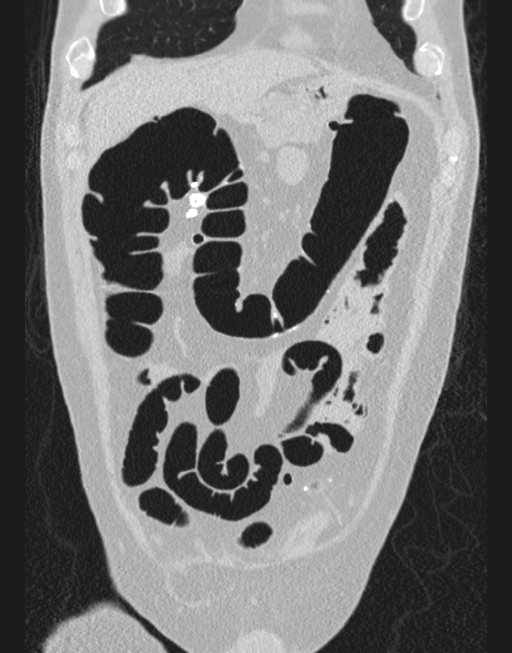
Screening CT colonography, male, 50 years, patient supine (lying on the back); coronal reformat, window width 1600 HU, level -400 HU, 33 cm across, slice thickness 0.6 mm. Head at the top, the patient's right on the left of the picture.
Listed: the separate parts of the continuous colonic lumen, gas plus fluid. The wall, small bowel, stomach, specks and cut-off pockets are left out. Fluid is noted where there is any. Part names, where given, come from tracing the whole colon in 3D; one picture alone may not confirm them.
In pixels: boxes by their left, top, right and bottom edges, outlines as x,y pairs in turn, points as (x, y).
Colon lumen: 6 pieces.
| Part | Side | Place | Width |
| --- | --- | --- | --- |
| hepatic flexure running into the ascending colon | on the patient's right | outline (189,107,211,117,213,136,225,132,237,161,234,170,241,175,229,180,232,170,200,190,205,171,193,180,188,169,189,189,180,198,172,198,163,180,159,188,166,203,146,199,141,205,166,210,167,225,137,231,136,237,156,237,157,244,128,252,157,252,160,280,152,289,138,289,106,279,91,242,98,237,84,225,85,196,104,201,90,188,90,172,105,151,140,126) | 4.0 cm |
| cecum near the ascending colon | on the patient's right | (l=106, t=292, r=161, b=355) | 2.0 cm |
| transverse colon | near the midline | outline (208,242,235,242,240,247,235,267,238,296,233,303,234,310,240,312,248,296,264,296,270,306,271,325,273,327,276,320,281,331,264,336,239,336,214,329,196,304,194,290,196,278,214,272,194,269,198,248) | 2.5 cm |
| transverse colon | near the midline | (l=202, t=210, r=244, b=236) | 1.6 cm |
| transverse colon near the hepatic flexure | near the midline | (l=207, t=182, r=246, b=208) | 1.4 cm |
| transverse colon near the left colic (splenic) flexure | on the patient's left | outline (358,95,390,101,396,106,398,110,392,114,405,122,406,144,378,210,347,259,312,311,285,327,273,291,292,261,303,257,316,265,302,241,307,233,315,234,311,220,329,180,338,133,329,124,352,124,354,120,345,115,349,102) | 4.2 cm |